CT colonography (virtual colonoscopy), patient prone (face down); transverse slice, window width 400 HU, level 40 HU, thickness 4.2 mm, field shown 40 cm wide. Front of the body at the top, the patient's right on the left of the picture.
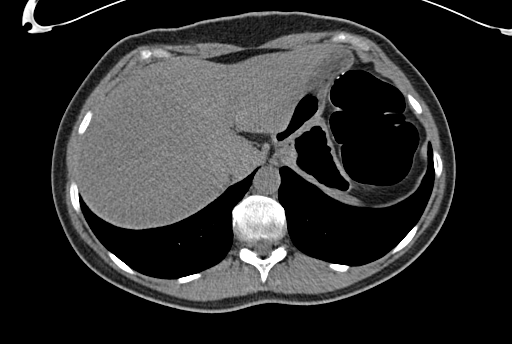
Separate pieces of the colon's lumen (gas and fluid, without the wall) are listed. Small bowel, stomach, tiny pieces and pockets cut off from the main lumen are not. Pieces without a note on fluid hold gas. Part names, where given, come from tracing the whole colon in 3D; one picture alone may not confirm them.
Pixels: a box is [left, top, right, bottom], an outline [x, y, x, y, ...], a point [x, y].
Height: about 18 cm above the iliac crests. Colon lumen: one piece.
1. Splenic flexure, on the patient's left: [331, 71, 417, 184]; 4.7 cm wide.